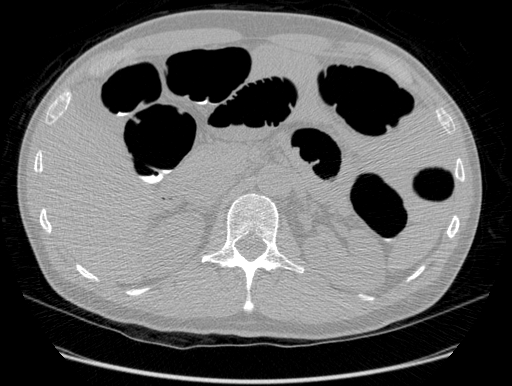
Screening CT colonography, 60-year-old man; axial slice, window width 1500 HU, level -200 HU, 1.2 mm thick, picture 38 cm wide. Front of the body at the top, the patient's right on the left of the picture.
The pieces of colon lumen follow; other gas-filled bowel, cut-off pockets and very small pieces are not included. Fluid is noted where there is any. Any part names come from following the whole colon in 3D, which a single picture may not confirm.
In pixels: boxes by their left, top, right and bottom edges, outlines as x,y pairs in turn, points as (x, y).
The fluid lies against the back wall of the bowel, so the patient is supine.
Level: about 11 cm above the top of the iliac crests. Colon lumen: 6 pieces.
| Part | Side | Place | Width | Content |
| --- | --- | --- | --- | --- |
| right colic (hepatic) flexure | on the patient's right | (l=102, t=63, r=160, b=112) | 2.8 cm | gas, with bright residue at its wall |
| ascending colon near the right colic (hepatic) flexure | on the patient's right | (l=124, t=104, r=195, b=182) | 4.1 cm | fluid fills about 5%, tagged bright, near 750 HU, up to 11 mm deep, fluid at (l=139, t=168, r=171, b=182) |
| transverse colon | on the patient's right | (l=166, t=47, r=250, b=102) | 3.5 cm | gas, with bright residue at its wall |
| transverse colon | on the patient's left | (l=318, t=65, r=413, b=135) | 4.4 cm | gas |
| descending colon | on the patient's left | (l=351, t=174, r=406, b=237) | 3.0 cm | gas |
| descending colon | on the patient's left | (l=414, t=169, r=453, b=200) | 2.2 cm | gas |
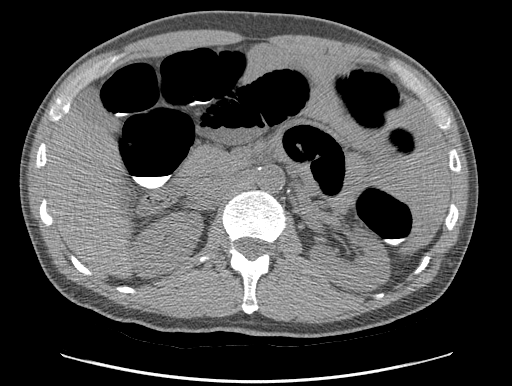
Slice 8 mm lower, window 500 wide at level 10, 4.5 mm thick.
The open lumen of the colon shows in 5 places.
| Part | Side | Place | Width | Content |
| --- | --- | --- | --- | --- |
| right colic (hepatic) flexure | on the patient's right | (l=101, t=65, r=155, b=111) | 3.2 cm | gas |
| ascending colon near the right colic (hepatic) flexure | on the patient's right | (l=121, t=110, r=193, b=187) | 3.9 cm | about 10% fluid, tagged bright, near 880 HU, up to 10 mm deep, fluid at (l=133, t=174, r=169, b=187) |
| transverse colon | on the patient's right | (l=161, t=49, r=243, b=102) | 3.2 cm | gas, with bright residue at its wall |
| transverse colon | on the patient's left | outline (357,72,361,73,363,77,375,75,384,78,396,93,392,104,378,109,379,118,373,123,360,119,356,113,357,109,354,109,344,94,344,88,349,83,350,76) | 2.7 cm | gas |
| descending colon | on the patient's left | (l=358, t=191, r=410, b=237) | 2.7 cm | gas, with bright residue at its wall |
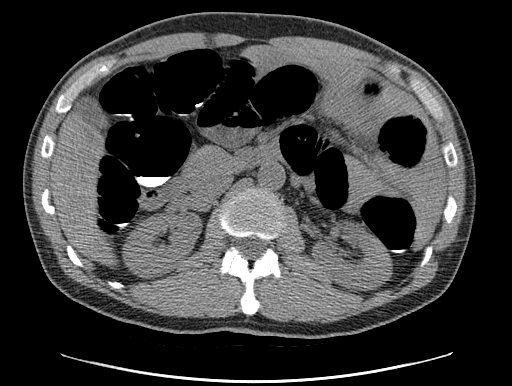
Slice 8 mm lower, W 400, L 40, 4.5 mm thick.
7 separate pieces of colon lumen.
| Part | Side | Place | Width | Content |
| --- | --- | --- | --- | --- |
| transverse colon near the right colic (hepatic) flexure | on the patient's right | outline (127,69,129,69,128,74,149,92,155,105,154,113,135,117,133,111,114,112,103,105,100,98,102,90,114,77) | 2.7 cm | gas |
| ascending colon | on the patient's right | (l=100, t=157, r=138, b=197) | 2.0 cm | gas |
| ascending colon | on the patient's right | (l=100, t=199, r=136, b=222) | 1.6 cm | gas |
| ascending colon | on the patient's right | (l=108, t=118, r=189, b=185) | 3.5 cm | 5% of it is fluid, tagged (910 HU), up to 8 mm deep, fluid at (l=138, t=175, r=170, b=185) |
| transverse colon | on the patient's right | (l=153, t=79, r=167, b=110) | 0.4 cm | gas |
| transverse colon | on the patient's right | (l=155, t=50, r=221, b=112) | 3.0 cm | gas |
| descending colon | on the patient's left | (l=363, t=198, r=414, b=248) | 3.0 cm | gas |